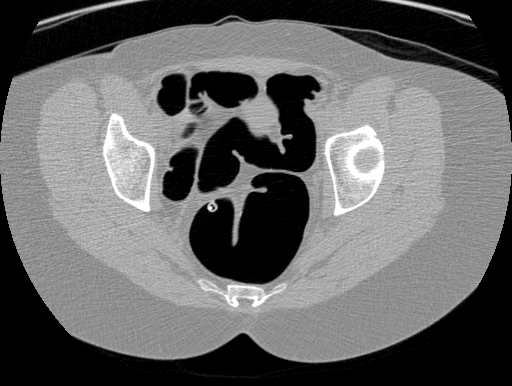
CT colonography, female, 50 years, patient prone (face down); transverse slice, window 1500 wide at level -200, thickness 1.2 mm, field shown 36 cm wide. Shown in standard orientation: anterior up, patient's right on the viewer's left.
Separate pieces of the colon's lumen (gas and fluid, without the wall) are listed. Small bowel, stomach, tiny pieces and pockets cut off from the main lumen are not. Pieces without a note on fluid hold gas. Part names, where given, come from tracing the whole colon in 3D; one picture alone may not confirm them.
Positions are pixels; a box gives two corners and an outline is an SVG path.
Level: about 10 cm below the top of the iliac crests. 2 separate pieces of colon lumen.
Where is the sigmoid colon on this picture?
Across the midline, outline M278 74L310 76L319 86L317 91H310L313 98L302 99V110L312 122L315 135L311 164L302 171L261 167L246 161L233 148L231 154L239 162L237 173L229 183L203 191L198 183L205 147L232 118L244 123L257 140L266 138L282 155L286 152L283 140H290L293 135L282 134L280 110L267 92L268 80Z, 2.5 cm wide.
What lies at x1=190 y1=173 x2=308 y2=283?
Rectum near the sigmoid colon, 4.4 cm wide.
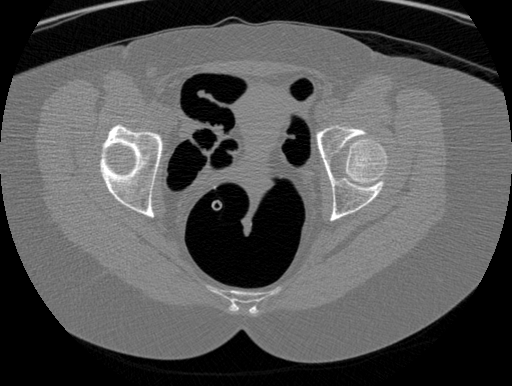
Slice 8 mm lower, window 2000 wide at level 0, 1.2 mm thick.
Colon lumen: 4 pieces.
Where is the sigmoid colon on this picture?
Near the midline, outline M225 140H232L236 143L235 148H226L224 150L231 157V162L224 166L215 167L211 163V156L215 150L220 146V144Z, 1.1 cm wide; on the patient's left, x1=282 y1=117 x2=309 y2=165, 1.7 cm wide; on the patient's left, x1=291 y1=79 x2=312 y2=99, 1.3 cm wide.
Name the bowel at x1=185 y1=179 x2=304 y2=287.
Rectum near the sigmoid colon, 4.0 cm wide.
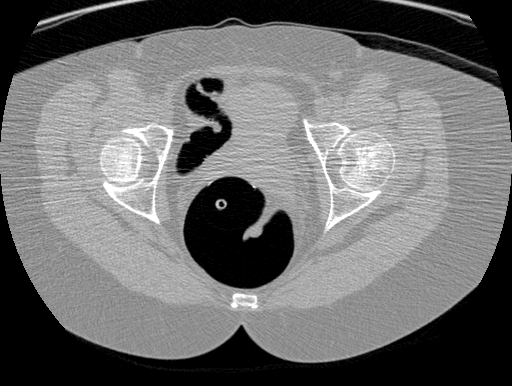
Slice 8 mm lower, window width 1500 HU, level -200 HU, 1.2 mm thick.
Colon lumen: one piece.
1. Rectum near the sigmoid colon, across the midline: x1=184 y1=177 x2=293 y2=287; 4.2 cm wide.